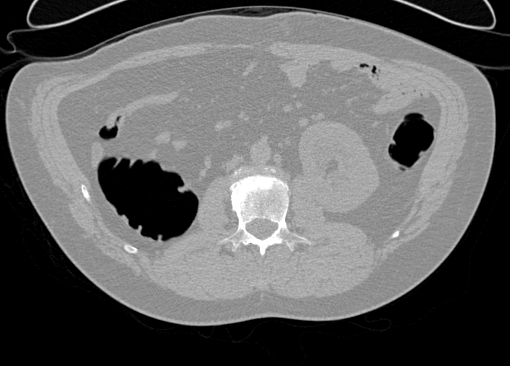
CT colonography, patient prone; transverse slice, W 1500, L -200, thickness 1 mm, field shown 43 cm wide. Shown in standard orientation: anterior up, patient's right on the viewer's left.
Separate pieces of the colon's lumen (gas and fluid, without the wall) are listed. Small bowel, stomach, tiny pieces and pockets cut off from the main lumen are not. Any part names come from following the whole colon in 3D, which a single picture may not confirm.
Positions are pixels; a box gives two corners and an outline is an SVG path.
The slice lies about 6 cm above the top of the iliac crests. The open lumen of the colon shows in 2 places.
1. Stretch from the ascending colon to the cecum, on the patient's right: x1=98 y1=158 x2=197 y2=239; 5.0 cm wide; no fluid.
2. Descending colon, on the patient's left: outline M410 114L421 115L420 118L432 128V139L428 147L421 149L417 154V158L408 166L393 158L389 152V147L396 144L394 135L400 125L408 120L405 117Z; 2.8 cm wide; no fluid.